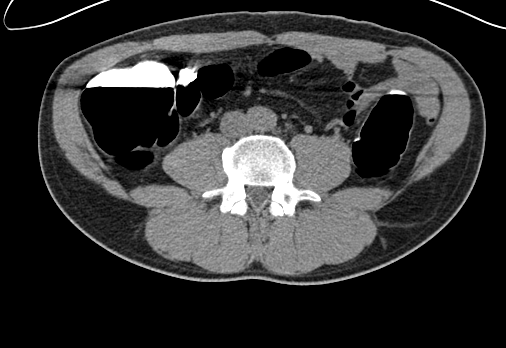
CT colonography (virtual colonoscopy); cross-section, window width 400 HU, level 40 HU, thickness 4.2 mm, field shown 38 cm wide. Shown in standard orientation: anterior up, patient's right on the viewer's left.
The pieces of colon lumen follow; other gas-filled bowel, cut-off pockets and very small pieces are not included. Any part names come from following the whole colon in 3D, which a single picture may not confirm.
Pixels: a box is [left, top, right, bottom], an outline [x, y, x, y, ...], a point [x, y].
The fluid lies against the anterior wall of the bowel, so the patient is prone (lying on the front).
Height: about 1 cm above the iliac crests. 3 separate pieces of colon lumen.
| Part | Side | Place | Width | Content |
| --- | --- | --- | --- | --- |
| cecum | on the patient's right | [82, 63, 177, 153] | 4.3 cm | fluid fills about 25%, tagged bright, near 890 HU, up to 21 mm deep, fluid at [86, 63, 172, 90] |
| upper cecum or lowest ascending colon | on the patient's right | [120, 153, 149, 164] | 0.8 cm | gas-filled, no fluid |
| descending colon near the sigmoid colon | on the patient's left | [353, 96, 411, 172] | 3.2 cm | gas, with bright residue at its wall |